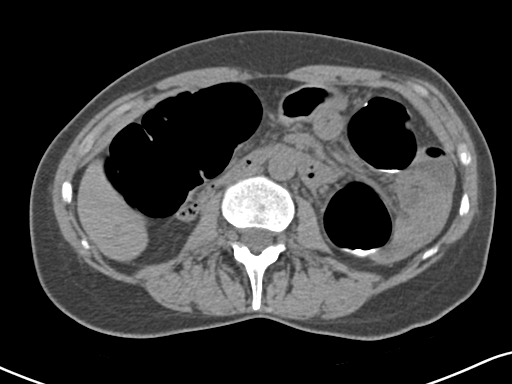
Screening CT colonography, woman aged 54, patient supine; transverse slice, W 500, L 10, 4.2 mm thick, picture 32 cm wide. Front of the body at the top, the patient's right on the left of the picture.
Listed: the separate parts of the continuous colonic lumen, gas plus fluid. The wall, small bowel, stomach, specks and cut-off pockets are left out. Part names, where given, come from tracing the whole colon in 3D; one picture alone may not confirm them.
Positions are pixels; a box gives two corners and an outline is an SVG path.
Height: about 6 cm above the top of the iliac crests. Colon lumen: 3 pieces.
1. Colonic loop, on the patient's right: outline M224 84L238 86L257 99L260 116L256 126L245 139L235 142L226 164L217 173L208 176L202 167L195 169L201 182L186 191L174 211L163 216L143 212L140 200H128L109 174V166L117 178L122 172L110 149L114 139L135 124L152 143L154 136L143 124L147 113L152 112L166 123L169 117L157 109L160 103Z; 4.3 cm wide; no fluid.
2. Colonic loop, on the patient's left: x1=325 y1=190 x2=390 y2=254; 3.6 cm wide; 5% of it is fluid, contrast-tagged, about 490 HU, up to 6 mm deep, fluid at x1=344 y1=246 x2=377 y2=254.
3. Colonic loop, on the patient's left: x1=350 y1=99 x2=414 y2=168; 3.2 cm wide; gas-filled; some tagged residue lies along the wall.